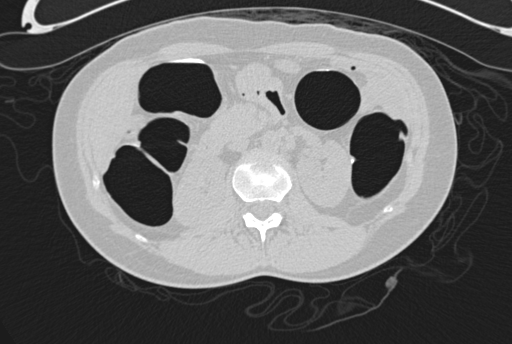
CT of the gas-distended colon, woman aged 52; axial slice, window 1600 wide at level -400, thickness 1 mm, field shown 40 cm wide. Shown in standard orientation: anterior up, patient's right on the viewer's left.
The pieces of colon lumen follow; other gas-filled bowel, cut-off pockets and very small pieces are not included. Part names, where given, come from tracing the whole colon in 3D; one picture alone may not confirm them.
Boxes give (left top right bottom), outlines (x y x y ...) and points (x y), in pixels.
Patient prone: fluid settles along the anterior wall.
The slice lies about 9 cm above the iliac crests. 5 separate pieces of colon lumen.
1. Ascending colon near the hepatic flexure, on the patient's right: (103 146 172 225); 4.2 cm wide; gas only.
2. Transverse colon, on the patient's right: (139 58 220 116); 4.1 cm wide; 5% of it is fluid, contrast-tagged, about 560 HU, up to 5 mm deep, fluid at (169 58 203 64).
3. Hepatic flexure, on the patient's right: (139 118 188 171); 2.8 cm wide; gas only.
4. Transverse colon, on the patient's left: (295 71 359 129); 4.5 cm wide; gas only.
5. Descending colon, on the patient's left: (350 113 406 196); 3.7 cm wide; gas-filled, no fluid.